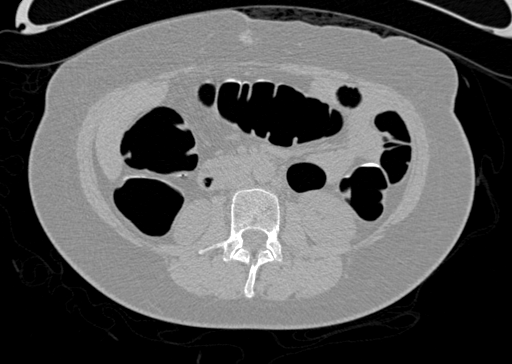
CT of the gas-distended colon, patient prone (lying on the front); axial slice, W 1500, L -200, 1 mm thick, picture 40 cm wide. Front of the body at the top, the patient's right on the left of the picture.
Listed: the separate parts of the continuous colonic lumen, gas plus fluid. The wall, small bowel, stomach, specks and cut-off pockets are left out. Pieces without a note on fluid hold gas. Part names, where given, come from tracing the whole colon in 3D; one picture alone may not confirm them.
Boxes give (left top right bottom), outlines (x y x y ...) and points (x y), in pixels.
The slice lies about 6 cm above the top of the iliac crests. 5 separate pieces of colon lumen.
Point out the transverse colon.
On the patient's right, (121 107 197 173), 4.0 cm wide; on the patient's right, (199 84 214 105), 1.2 cm wide; near the midline, outline (228 79 248 86 247 102 256 83 271 83 273 98 279 86 290 87 305 98 326 104 329 116 333 110 338 112 341 126 333 134 302 142 298 142 296 135 287 146 272 143 268 130 263 137 253 128 247 132 220 113 219 91), 3.5 cm wide.
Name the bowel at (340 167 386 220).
Descending colon, 2.4 cm wide, gas-filled; some tagged residue lies along the wall.
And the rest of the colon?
Ascending colon near the hepatic flexure, on the patient's right, (114 179 183 235), 3.9 cm wide.